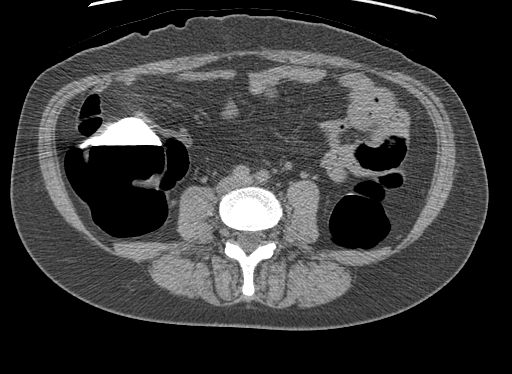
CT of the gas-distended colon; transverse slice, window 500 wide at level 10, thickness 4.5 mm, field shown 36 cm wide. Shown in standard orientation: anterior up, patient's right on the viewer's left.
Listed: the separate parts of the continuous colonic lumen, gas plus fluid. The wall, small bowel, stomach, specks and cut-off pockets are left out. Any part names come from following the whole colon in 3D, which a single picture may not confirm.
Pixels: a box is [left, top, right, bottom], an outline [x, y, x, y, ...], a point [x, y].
Position: prone, as the fluid layers on the anterior side.
The slice lies about 2 cm above the iliac crests. Colon lumen: 3 pieces.
1. Cecum near the ascending colon, on the patient's right: outline [126, 119, 137, 119, 154, 134, 163, 161, 161, 168, 154, 169, 149, 176, 134, 176, 127, 188, 160, 193, 166, 214, 152, 230, 114, 235, 93, 218, 92, 204, 73, 186, 66, 160, 71, 152, 76, 152, 82, 171, 86, 172, 93, 139]; 3.9 cm wide; about 15% fluid, tagged bright, near 1590 HU, up to 21 mm deep, fluid at [93, 119, 159, 147].
2. Descending colon, on the patient's left: [330, 196, 388, 246]; 3.1 cm wide; filled with gas.
3. Junction of the sigmoid and descending colon, on the patient's left: [357, 183, 381, 198]; 0.9 cm wide; no fluid.